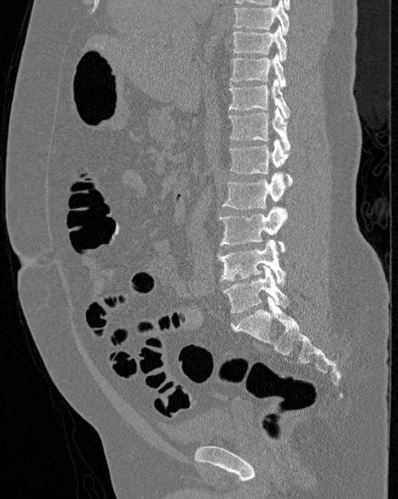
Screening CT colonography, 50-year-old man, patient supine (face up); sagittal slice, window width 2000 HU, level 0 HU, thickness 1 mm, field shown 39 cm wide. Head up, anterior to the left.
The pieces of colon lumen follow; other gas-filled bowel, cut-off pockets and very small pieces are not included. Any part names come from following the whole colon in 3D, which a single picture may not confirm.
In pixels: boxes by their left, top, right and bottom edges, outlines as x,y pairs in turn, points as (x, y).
The plane lies 1 cm right of the midline. 10 separate pieces of colon lumen.
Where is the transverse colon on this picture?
Outline (76,183,91,184,91,188,100,194,108,207,105,216,119,226,118,232,114,237,110,237,107,243,83,248,80,252,73,246,70,233,83,226,77,224,69,228,67,218,70,211,86,211,90,207,81,205,71,208,69,200,73,194,85,194,89,189,74,191,71,188), 2.9 cm wide, a little fluid, tagged (470 HU), up to 9 mm deep, fluid at (l=111, t=226, r=119, b=236).
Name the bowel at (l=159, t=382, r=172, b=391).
Sigmoid colon, 0.5 cm wide, filled with gas.
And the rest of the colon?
Sigmoid colon, outline (143,348,146,348,152,352,159,353,159,359,162,363,161,365,145,373,141,369,140,364,140,362,145,358,144,355,140,355,142,353), 1.5 cm wide, gas only.
Sigmoid colon, (l=146, t=338, r=160, b=346), 0.7 cm wide, filled with gas.
Sigmoid colon, (l=146, t=373, r=164, b=387), 1.1 cm wide, gas-filled, no fluid.
Sigmoid colon, outline (177,386,179,386,181,391,185,395,187,395,189,404,187,407,180,407,177,410,169,411,168,413,170,415,168,416,166,414,163,414,156,408,155,401,159,399,164,409,166,410,169,404,169,396,172,395,179,387), 1.6 cm wide, no fluid.
Sigmoid colon, (l=179, t=345, r=212, b=382), 2.9 cm wide, gas-filled, no fluid.
Rectosigmoid region, (l=220, t=359, r=247, b=381), 2.0 cm wide, filled with gas.
Rectum near the sigmoid colon, outline (257,363,264,365,280,379,291,378,294,382,295,380,311,385,315,392,313,402,301,408,282,409,281,403,285,400,283,396,278,394,256,396,249,391,246,384,253,365), 2.8 cm wide, gas only.
Rectum, outline (270,415,274,415,274,417,276,417,274,419,275,422,274,421,273,423,276,424,277,427,274,427,277,432,274,435,268,432,269,431,267,424,266,428,264,427,265,420,268,423,271,421,272,423,273,422,273,420,269,416,267,416), 0.8 cm wide, gas only.